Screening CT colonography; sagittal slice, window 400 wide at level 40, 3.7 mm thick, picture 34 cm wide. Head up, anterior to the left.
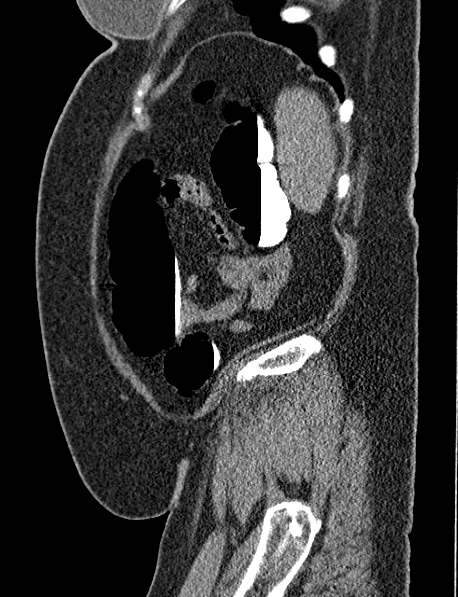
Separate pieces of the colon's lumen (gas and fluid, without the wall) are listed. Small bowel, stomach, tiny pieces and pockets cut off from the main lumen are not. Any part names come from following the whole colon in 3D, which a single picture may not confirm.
In pixels: boxes by their left, top, right and bottom edges, outlines as x,y pairs in turn, points as (x, y).
Position: supine (face up), as the fluid layers on the back side.
The plane lies 13 cm left of the midline. 3 separate pieces of colon lumen.
1. Loop of colon: (l=110, t=170, r=179, b=354); 4.7 cm wide; 5% of it is fluid, tagged bright, near 710 HU, up to 5 mm deep, fluid at (l=173, t=259, r=179, b=335).
2. Loop of colon: (l=165, t=336, r=218, b=388); 3.0 cm wide; about 5% fluid, tagged (770 HU), up to 7 mm deep, fluid at (l=210, t=345, r=218, b=368).
3. Loop of colon: outline (243,114,258,119,268,134,272,144,268,163,275,168,275,178,287,200,289,217,284,222,285,233,273,244,260,244,247,236,248,227,233,217,239,206,228,205,213,171,213,153,225,130,249,122); 4.1 cm wide; 40% of it is fluid, tagged (950 HU), up to 26 mm deep, fluid at (l=255, t=119, r=289, b=244).